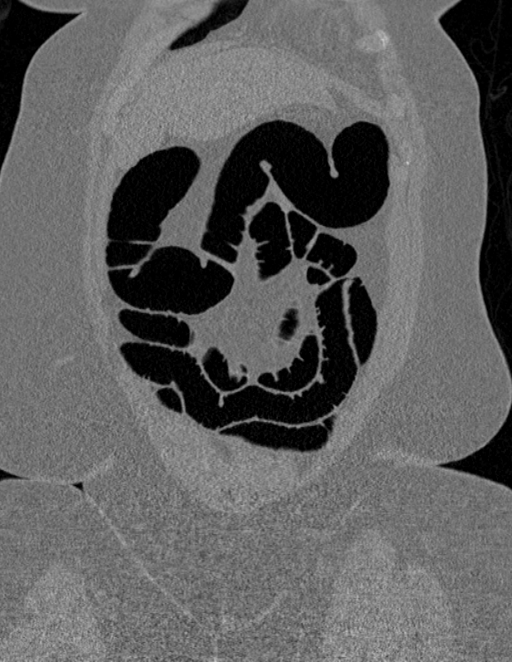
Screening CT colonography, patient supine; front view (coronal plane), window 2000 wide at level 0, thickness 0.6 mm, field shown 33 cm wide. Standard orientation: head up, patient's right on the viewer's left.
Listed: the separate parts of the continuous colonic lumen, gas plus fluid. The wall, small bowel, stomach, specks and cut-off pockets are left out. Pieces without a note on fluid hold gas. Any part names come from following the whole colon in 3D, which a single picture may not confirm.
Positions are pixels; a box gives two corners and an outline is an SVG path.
4 separate pieces of colon lumen.
1. Loop of colon, on the patient's right: outline M174 147L193 152L199 165L195 175L159 222L155 240L127 241L149 245L143 257L135 263L109 265L106 250L114 240L109 238L107 229L114 193L140 160Z; 3.5 cm wide.
2. Loop of colon, on the patient's right: outline M170 246L191 252L202 269L209 260L221 266L233 279L229 292L204 311L189 314L169 308L165 311L133 306L116 293L109 271L131 269L127 277L132 279L156 250Z; 3.8 cm wide.
3. Loop of colon, on the patient's right: x1=158 y1=388 x2=180 y2=411; 0.9 cm wide.
4. Loop of colon, across the midline: outline M276 121L296 124L313 134L325 149L332 178L339 176L332 156L337 136L355 123L374 124L387 144L386 195L375 213L360 223L336 228L323 225L296 208L274 179L271 163L262 159L258 165L268 181L262 194L238 214L243 229L237 244L226 242L236 252L229 262L202 246L209 231L216 187L236 144L261 124Z; 3.5 cm wide.